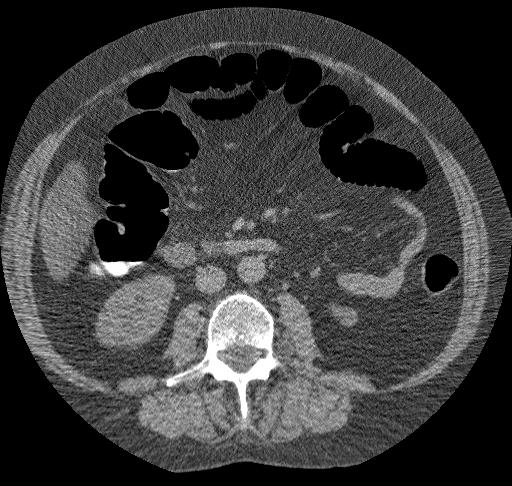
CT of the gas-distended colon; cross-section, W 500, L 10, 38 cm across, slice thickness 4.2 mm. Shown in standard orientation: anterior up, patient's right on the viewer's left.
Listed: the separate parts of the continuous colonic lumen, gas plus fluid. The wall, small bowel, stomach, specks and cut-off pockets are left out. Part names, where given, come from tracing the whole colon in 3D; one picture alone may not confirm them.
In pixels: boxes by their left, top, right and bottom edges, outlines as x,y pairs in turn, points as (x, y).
Position: supine, as the fluid layers on the posterior side.
Height: about 4 cm above the iliac crests. The open lumen of the colon shows in 3 places.
Colon, on the patient's right, at outline (107,145,139,163,167,200,167,205,156,211,167,222,154,247,141,264,131,266,123,274,112,274,104,268,96,237,102,221,112,224,121,237,127,232,125,223,111,218,107,212,109,208,126,209,127,203,113,202,112,197,101,193,109,163): 3.0 cm wide, about 10% fluid, tagged bright, near 380 HU, up to 13 mm deep, fluid at (l=101, t=258, r=143, b=274). Colon, on the patient's right, at outline (149,112,161,116,169,112,189,132,195,152,191,154,189,148,182,152,186,164,175,168,161,166,139,157,109,136,117,126): 3.5 cm wide, no fluid. Colon, on the patient's left, at outline (439,256,452,262,456,268,448,269,446,271,448,276,445,283,439,288,436,287,432,289,428,285,426,280,427,265,434,257): 1.6 cm wide, gas only.